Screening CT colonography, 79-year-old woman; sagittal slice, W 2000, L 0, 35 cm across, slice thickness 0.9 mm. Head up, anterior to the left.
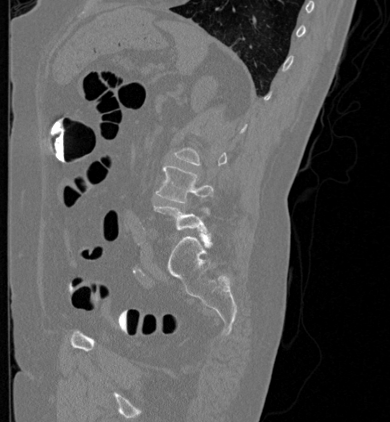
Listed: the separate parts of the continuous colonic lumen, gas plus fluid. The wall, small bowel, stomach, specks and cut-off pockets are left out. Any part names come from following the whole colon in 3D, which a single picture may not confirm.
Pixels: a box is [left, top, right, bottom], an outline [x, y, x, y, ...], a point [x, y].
The fluid lies against the front wall of the bowel, so the patient is prone (face down).
The plane lies 3 cm left of the midline. 5 separate pieces of colon lumen.
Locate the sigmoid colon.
[69, 287, 91, 309], 1.6 cm wide, a trace of fluid; [119, 310, 138, 334], 1.6 cm wide, fluid fills about 40%, tagged bright, near 980 HU, up to 9 mm deep, fluid at [119, 311, 128, 331]; [143, 315, 155, 333], 1.1 cm wide, gas-filled, no fluid; [163, 315, 174, 332], 1.0 cm wide, no fluid.
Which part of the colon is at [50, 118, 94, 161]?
Transverse colon, 2.8 cm wide, fluid fills about 40%, tagged bright, near 1210 HU, up to 16 mm deep, fluid at [50, 119, 67, 161].